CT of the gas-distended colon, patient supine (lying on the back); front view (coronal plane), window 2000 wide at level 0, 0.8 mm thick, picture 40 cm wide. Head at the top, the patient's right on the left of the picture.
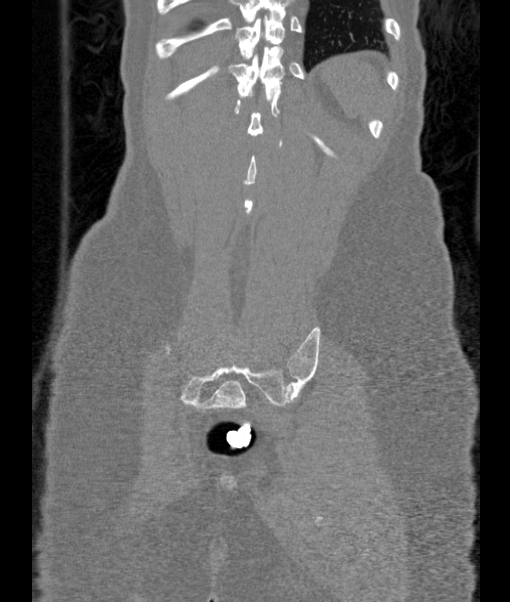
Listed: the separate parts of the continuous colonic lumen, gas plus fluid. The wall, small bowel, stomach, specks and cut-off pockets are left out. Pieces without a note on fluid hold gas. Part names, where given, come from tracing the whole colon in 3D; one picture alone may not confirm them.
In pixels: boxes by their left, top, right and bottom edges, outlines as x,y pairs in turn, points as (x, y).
The open lumen of the colon shows in one place.
| Part | Side | Place | Width | Content |
| --- | --- | --- | --- | --- |
| loop of colon | near the midline | (l=208, t=423, r=255, b=455) | 2.5 cm | 40% of it is fluid, tagged bright, near 2610 HU, fluid at (l=226, t=423, r=251, b=448) |